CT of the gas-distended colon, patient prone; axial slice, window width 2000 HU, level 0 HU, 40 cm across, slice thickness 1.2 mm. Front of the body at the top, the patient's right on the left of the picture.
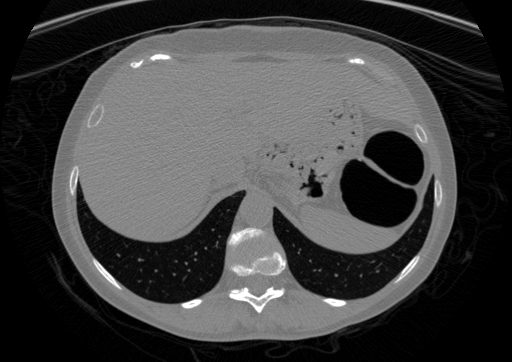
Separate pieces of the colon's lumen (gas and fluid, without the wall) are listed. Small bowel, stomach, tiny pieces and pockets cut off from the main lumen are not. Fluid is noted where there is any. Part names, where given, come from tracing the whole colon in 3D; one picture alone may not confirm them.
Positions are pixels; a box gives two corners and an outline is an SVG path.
Level: about 17 cm above the top of the iliac crests. 2 separate pieces of colon lumen.
1. Descending colon running into the left colic (splenic) flexure, on the patient's left: x1=340 y1=160 x2=415 y2=226; 3.8 cm wide.
2. Left colic (splenic) flexure, on the patient's left: x1=364 y1=132 x2=423 y2=184; 3.2 cm wide.